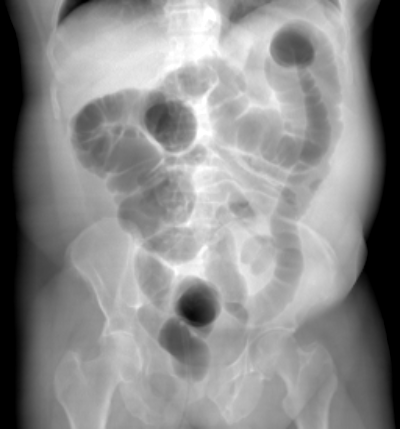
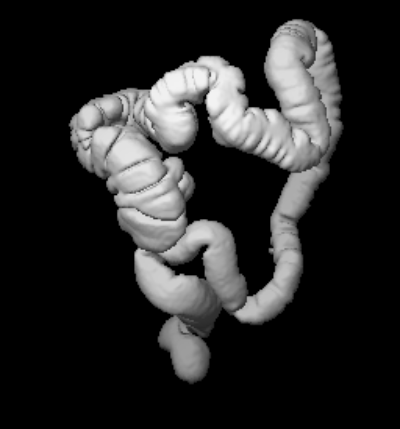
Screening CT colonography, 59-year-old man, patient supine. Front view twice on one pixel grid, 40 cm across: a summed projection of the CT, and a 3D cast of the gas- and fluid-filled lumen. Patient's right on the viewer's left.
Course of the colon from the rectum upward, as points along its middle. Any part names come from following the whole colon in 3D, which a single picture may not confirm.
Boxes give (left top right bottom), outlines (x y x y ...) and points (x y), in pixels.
Rectum: (197 375) to (190 344) to (195 321) to (205 311).
Rectosigmoid region: (205 311) to (201 308) to (196 300).
Sigmoid colon: (196 300) to (176 289) to (147 268) to (168 246) to (196 237) to (217 250) to (230 282) to (236 304) to (271 301) to (281 286).
Sigmoid-descending junction: (281 286) to (290 257) to (280 226) to (287 210).
Descending colon: (287 210) to (305 177) to (319 142) to (322 102) to (313 65) to (315 57).
Splenic flexure: (315 57) to (294 39) to (290 50).
Transverse colon: (290 50) to (285 58) to (296 92) to (312 129) to (299 155) to (269 138) to (237 131) to (225 94) to (198 79) to (169 100) to (172 130) to (171 125) to (149 112).
Hepatic flexure: (149 112) to (113 110) to (87 129).
Ascending colon: (87 129) to (107 155) to (115 155).
Cecum-ascending junction: (115 155) to (143 176).
Cecum: (143 176) to (161 206) to (157 214).
The colon measures 156 cm along its middle. Lumen volume: 1,850 mL gas, under 10 mL fluid. Widest in the cecum-ascending junction, 4.5 cm. The splenic flexure is 18 cm and the hepatic flexure 10 cm above the iliac crests.